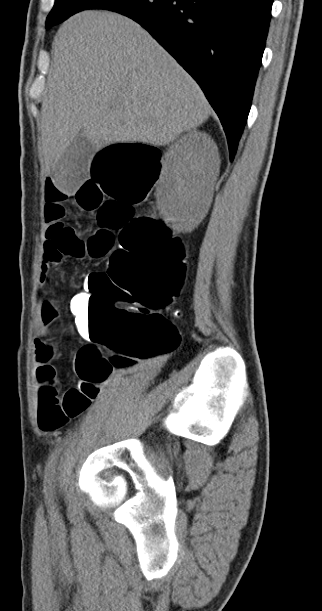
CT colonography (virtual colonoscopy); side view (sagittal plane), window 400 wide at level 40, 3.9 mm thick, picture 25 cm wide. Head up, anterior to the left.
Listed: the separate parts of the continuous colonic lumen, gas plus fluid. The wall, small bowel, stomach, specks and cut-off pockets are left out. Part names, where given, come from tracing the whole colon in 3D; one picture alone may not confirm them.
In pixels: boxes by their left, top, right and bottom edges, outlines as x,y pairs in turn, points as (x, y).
Position: prone (face down), as the fluid layers on the front side.
The plane lies 6 cm right of the midline. 4 separate pieces of colon lumen.
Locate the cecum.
Outline (90,274,104,274,115,288,132,299,113,299,111,305,115,309,129,314,160,315,176,331,179,337,176,344,137,356,82,336,75,321,77,317,71,310,71,299,85,290,84,281), 3.3 cm wide, 15% of it is fluid, tagged (490 HU), up to 16 mm deep, fluid at (l=71, t=277, r=91, b=339); (l=113, t=357, r=130, b=363), 0.5 cm wide, gas only.
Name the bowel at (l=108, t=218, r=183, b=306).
Ascending colon near the cecum, 4.4 cm wide, filled with gas.
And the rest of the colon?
Hepatic flexure, (l=92, t=144, r=159, b=202), 4.2 cm wide, filled with gas.